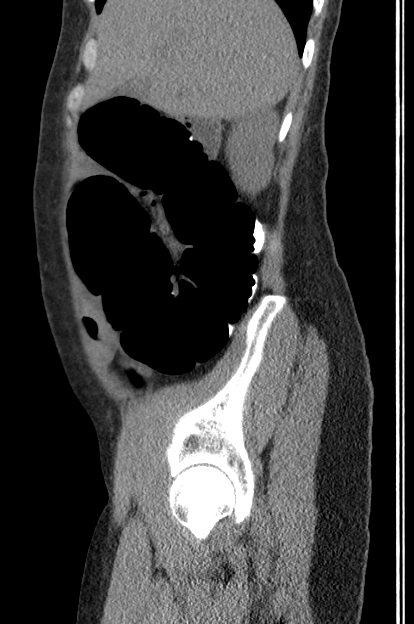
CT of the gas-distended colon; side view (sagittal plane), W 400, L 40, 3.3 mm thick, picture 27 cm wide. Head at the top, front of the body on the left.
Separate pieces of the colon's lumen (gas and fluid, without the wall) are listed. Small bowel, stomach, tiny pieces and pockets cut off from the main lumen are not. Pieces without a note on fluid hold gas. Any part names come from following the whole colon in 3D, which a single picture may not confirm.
Boxes give (left top right bottom), outlines (x y x y ...) and points (x y), in pixels.
Patient supine (lying on the back): fluid settles along the posterior wall.
The plane lies 8 cm right of the midline. Colon lumen: one piece.
Stretch from the hepatic flexure to the cecum at outline (116 99 135 101 136 112 148 107 158 119 183 128 231 185 234 197 226 207 242 204 263 234 258 252 251 252 253 241 248 244 255 267 246 275 253 284 237 318 222 320 225 341 183 371 160 370 127 351 126 328 114 325 103 291 93 290 73 256 71 198 88 179 111 179 145 215 147 234 140 241 152 236 166 254 170 308 182 281 201 288 184 271 184 254 197 244 176 234 164 203 168 191 133 183 92 156 80 140 84 116): 4.8 cm wide, a little fluid, tagged bright, near 1270 HU, up to 9 mm deep, fluid at (251 219 263 252).